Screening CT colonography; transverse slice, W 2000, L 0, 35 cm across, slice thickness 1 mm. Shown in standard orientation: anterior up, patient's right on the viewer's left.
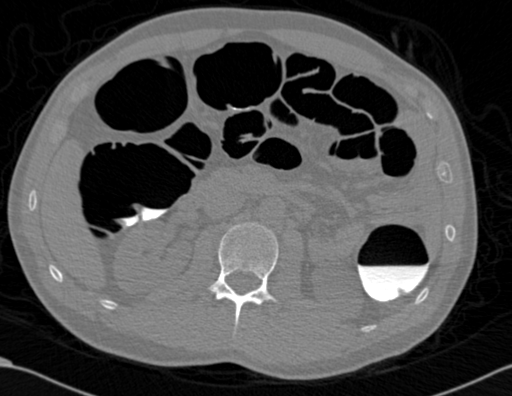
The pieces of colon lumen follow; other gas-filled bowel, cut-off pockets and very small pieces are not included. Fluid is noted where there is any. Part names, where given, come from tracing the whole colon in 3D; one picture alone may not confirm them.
Pixels: a box is [left, top, right, bottom], an outline [x, y, x, y, ...], a point [x, y].
Position: supine (face up), as the fluid layers on the posterior side.
Height: about 8 cm above the top of the iliac crests. The open lumen of the colon shows in 5 places.
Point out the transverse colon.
On the patient's right, [95, 57, 186, 132], 4.7 cm wide; near the midline, [194, 43, 280, 109], 4.3 cm wide.
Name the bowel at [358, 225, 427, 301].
Descending colon, 4.5 cm wide, fluid fills about 50%, contrast-tagged, about 1050 HU, up to 27 mm deep, fluid at [358, 262, 427, 301].
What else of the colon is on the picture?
Ascending colon near the hepatic flexure, on the patient's right, [79, 143, 194, 231], 5.1 cm wide, about 5% fluid, contrast-tagged, about 1040 HU, fluid at [122, 206, 167, 226].
Hepatic flexure, on the patient's right, outline [187, 123, 193, 124, 208, 137, 210, 150, 205, 158, 184, 153, 165, 142], 1.9 cm wide.